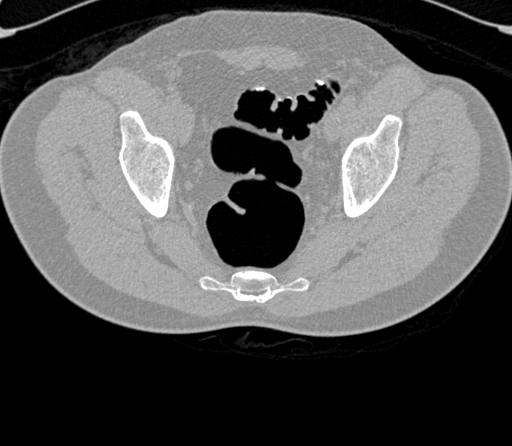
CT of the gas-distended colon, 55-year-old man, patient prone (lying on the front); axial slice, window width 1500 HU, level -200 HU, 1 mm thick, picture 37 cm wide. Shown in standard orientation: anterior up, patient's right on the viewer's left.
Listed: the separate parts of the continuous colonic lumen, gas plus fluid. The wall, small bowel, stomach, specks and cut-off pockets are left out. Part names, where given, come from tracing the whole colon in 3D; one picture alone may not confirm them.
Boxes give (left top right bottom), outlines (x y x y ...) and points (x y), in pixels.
Height: about 11 cm below the top of the iliac crests. The open lumen of the colon shows in 2 places.
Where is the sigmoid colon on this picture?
Near the midline, outline (316 84 325 85 333 97 330 102 324 100 325 109 322 110 322 115 316 121 306 124 308 134 301 139 297 139 294 134 290 138 284 138 282 127 269 131 266 127 258 127 235 117 239 100 247 91 268 91 272 94 274 96 269 106 271 112 276 111 279 102 288 99 289 110 293 112 298 106 298 96 304 96 309 102 316 100 309 93 318 90), 2.3 cm wide, gas-filled; some tagged residue lies along the wall.
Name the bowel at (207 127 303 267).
Rectum near the sigmoid colon, 4.4 cm wide, no fluid.